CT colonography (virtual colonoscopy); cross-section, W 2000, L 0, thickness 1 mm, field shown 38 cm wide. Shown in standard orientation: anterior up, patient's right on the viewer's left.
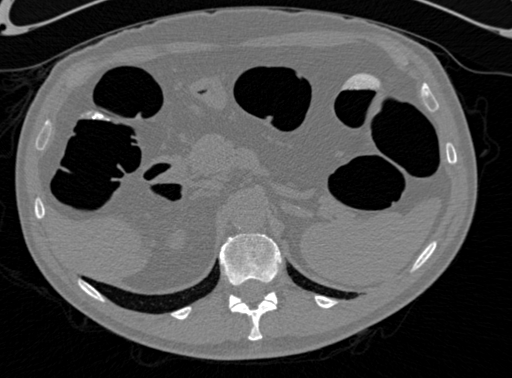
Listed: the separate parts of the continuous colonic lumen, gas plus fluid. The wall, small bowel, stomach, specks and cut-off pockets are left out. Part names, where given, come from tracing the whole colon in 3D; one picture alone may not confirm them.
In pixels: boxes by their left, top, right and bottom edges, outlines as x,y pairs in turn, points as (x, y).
Position: prone (face down), as the fluid layers on the anterior side.
The slice lies about 16 cm above the iliac crests. Colon lumen: 6 pieces.
| Part | Side | Place | Width | Content |
| --- | --- | --- | --- | --- |
| colon | on the patient's right | (l=51, t=120, r=140, b=209) | 3.8 cm | gas-filled; some tagged residue lies along the wall |
| colon | on the patient's right | (l=93, t=67, r=162, b=117) | 3.5 cm | filled with gas |
| colon | near the midline | (l=234, t=67, r=310, b=130) | 3.6 cm | filled with gas |
| colon | on the patient's left | (l=328, t=156, r=404, b=209) | 4.0 cm | gas-filled, no fluid |
| colon | on the patient's left | (l=335, t=74, r=379, b=127) | 2.4 cm | 30% of it is fluid, tagged (400 HU), up to 13 mm deep, fluid at (l=342, t=74, r=379, b=91) |
| colon | on the patient's left | (l=372, t=99, r=438, b=176) | 4.1 cm | filled with gas |